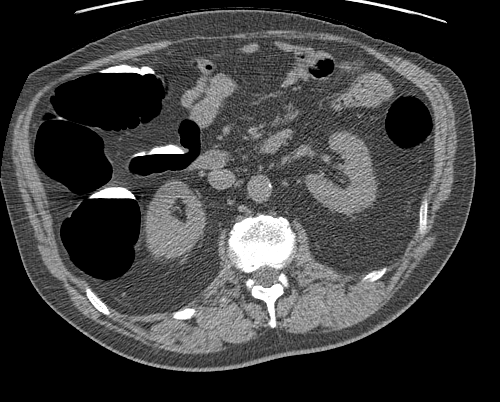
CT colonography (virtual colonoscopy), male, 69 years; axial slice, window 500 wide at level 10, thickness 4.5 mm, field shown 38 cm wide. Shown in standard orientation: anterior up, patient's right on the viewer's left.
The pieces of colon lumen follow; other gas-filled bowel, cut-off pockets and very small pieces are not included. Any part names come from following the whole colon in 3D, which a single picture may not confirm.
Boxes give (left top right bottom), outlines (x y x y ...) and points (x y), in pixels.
The fluid lies against the front wall of the bowel, so the patient is prone (lying on the front).
The slice lies about 8 cm above the top of the iliac crests. 4 separate pieces of colon lumen.
1. Transverse colon, on the patient's right: (35 122 111 192); 4.4 cm wide; gas only.
2. Transverse colon, on the patient's right: (52 66 161 129); 4.5 cm wide; about 5% fluid, tagged bright, near 960 HU, fluid at (99 66 154 78).
3. Ascending colon, on the patient's right: (61 188 139 277); 5.0 cm wide; about 10% fluid, tagged (1600 HU), up to 10 mm deep, fluid at (92 188 133 200).
4. Descending colon, on the patient's left: (386 98 430 144); 3.0 cm wide; gas-filled, no fluid.